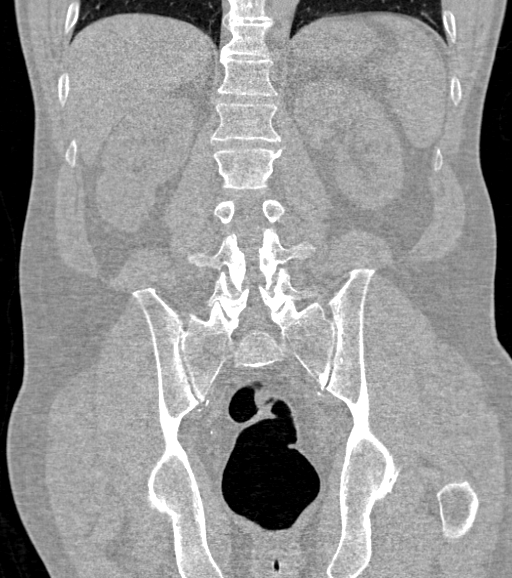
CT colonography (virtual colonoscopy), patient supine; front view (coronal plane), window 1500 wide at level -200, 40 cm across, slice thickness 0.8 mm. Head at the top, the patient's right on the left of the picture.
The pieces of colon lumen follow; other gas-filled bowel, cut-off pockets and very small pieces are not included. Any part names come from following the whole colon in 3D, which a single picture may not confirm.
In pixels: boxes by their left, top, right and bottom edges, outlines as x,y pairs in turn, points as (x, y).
Colon lumen: 2 pieces.
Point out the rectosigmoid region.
Rectum near the sigmoid colon, near the midline, outline (278,401,287,407,295,430,295,441,286,447,307,460,319,485,314,498,290,526,268,529,229,506,222,481,241,432,262,420,278,418,272,411), 6.3 cm wide, filled with gas; near the midline, (l=229, t=387, r=256, b=421), 2.0 cm wide, gas only.